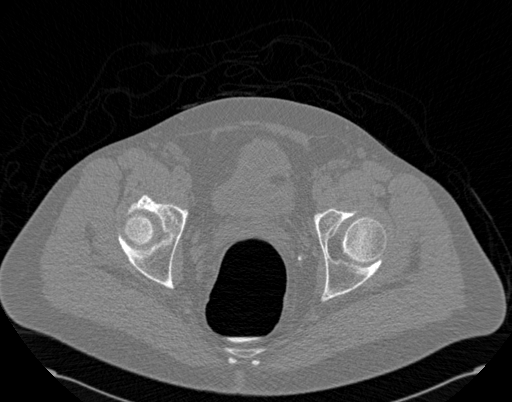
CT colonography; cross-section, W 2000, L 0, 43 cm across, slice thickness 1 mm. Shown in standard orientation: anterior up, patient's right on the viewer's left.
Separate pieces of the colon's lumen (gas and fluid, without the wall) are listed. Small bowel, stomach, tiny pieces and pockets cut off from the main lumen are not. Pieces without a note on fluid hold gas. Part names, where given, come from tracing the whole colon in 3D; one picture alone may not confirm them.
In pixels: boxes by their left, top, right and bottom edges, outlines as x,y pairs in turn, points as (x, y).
The fluid lies against the posterior wall of the bowel, so the patient is supine.
Level: about 13 cm below the iliac crests. Colon lumen: one piece.
| Part | Side | Place | Width | Content |
| --- | --- | --- | --- | --- |
| rectum | near the midline | (l=206, t=240, r=285, b=342) | 6.0 cm | a little fluid, tagged (630 HU), up to 7 mm deep, fluid at (l=226, t=335, r=262, b=342) |